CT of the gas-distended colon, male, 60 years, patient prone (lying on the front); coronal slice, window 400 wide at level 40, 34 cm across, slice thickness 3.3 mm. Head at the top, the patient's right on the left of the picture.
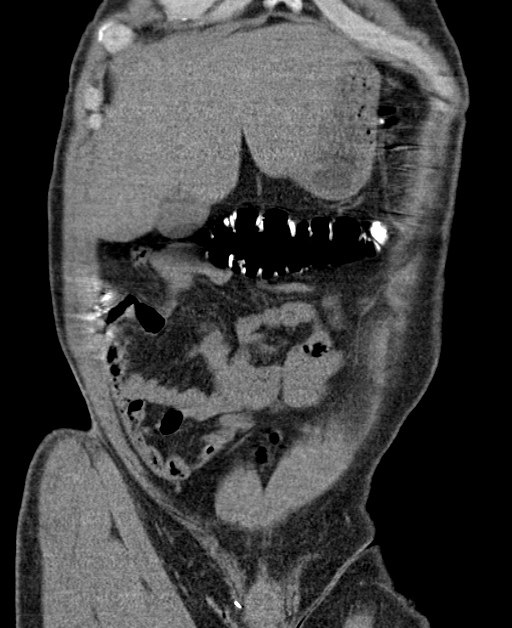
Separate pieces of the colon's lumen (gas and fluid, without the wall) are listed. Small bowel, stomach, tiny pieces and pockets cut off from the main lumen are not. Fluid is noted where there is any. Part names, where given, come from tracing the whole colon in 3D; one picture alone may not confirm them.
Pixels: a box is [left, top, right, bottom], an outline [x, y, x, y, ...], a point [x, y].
One piece of colon lumen.
1. Transverse colon, near the midline: [214, 210, 357, 275]; 2.9 cm wide; gas-filled; some tagged residue lies along the wall.